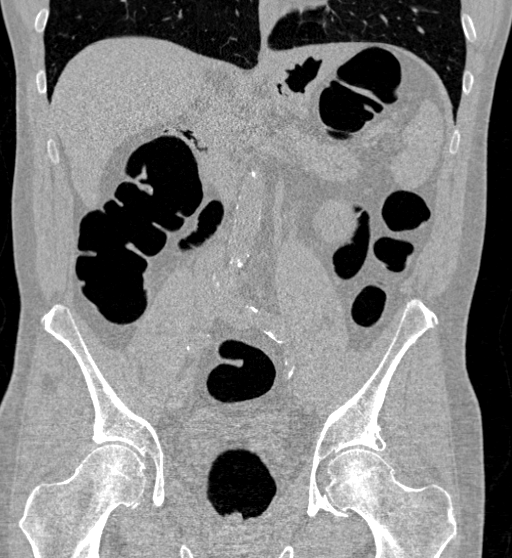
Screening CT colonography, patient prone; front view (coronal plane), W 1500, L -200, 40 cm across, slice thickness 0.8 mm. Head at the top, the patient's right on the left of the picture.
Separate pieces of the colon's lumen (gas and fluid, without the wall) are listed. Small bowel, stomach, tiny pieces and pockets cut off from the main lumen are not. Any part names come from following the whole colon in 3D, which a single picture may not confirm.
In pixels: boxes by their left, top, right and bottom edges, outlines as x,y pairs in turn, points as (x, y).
8 separate pieces of colon lumen.
1. Right colic (hepatic) flexure running into the ascending colon, on the patient's right: outline (160,137,174,137,187,145,196,163,202,197,191,214,180,210,174,213,182,218,178,228,151,222,165,234,164,244,155,254,144,253,130,241,124,244,146,262,141,272,145,307,131,322,112,322,85,295,86,282,79,279,76,271,78,257,97,255,94,250,79,249,80,224,94,211,105,214,104,206,110,201,122,207,124,204,115,192,123,182,153,195,154,188,140,181,148,178,146,165,134,176,127,173,127,165,140,146); 4.4 cm wide; gas only.
2. Sigmoid colon, near the midline: (l=207, t=340, r=275, b=401); 2.7 cm wide; filled with gas.
3. Rectum, near the midline: (l=209, t=450, r=275, b=518); 4.4 cm wide; no fluid.
4. Descending colon near the left colic (splenic) flexure, on the patient's left: outline (332,81,373,100,381,106,381,110,376,112,371,105,363,102,363,109,371,113,372,117,353,131,327,125,320,114,320,97,322,92,331,86); 3.2 cm wide; filled with gas.
5. Left colic (splenic) flexure, on the patient's left: outline (375,47,388,51,399,65,400,78,392,91,395,99,391,102,383,101,371,89,348,83,339,78,337,73,338,69,355,55); 3.3 cm wide; no fluid.
6. Sigmoid-descending junction, on the patient's left: (l=352, t=286, r=385, b=326); 2.3 cm wide; filled with gas.
7. Descending colon, on the patient's left: (l=374, t=238, r=412, b=271); 1.9 cm wide; gas-filled, no fluid.
8. Descending colon, on the patient's left: (l=382, t=190, r=429, b=230); 3.0 cm wide; filled with gas.